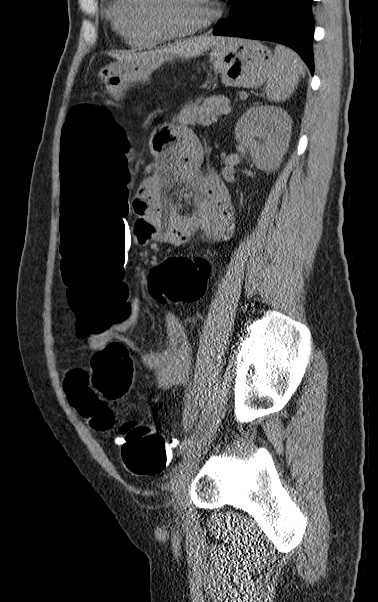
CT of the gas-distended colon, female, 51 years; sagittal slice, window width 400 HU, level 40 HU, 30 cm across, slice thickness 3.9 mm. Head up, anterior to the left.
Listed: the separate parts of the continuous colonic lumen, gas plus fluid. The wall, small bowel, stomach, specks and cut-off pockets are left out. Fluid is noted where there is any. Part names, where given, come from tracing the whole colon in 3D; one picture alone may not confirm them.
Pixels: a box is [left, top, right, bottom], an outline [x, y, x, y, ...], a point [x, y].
Position: supine (face up), as the fluid layers on the back side.
The plane lies 5 cm left of the midline. Colon lumen: 5 pieces.
1. Colonic loop: [60, 105, 130, 330]; 5.3 cm wide; under 5% fluid, contrast-tagged, about 1660 HU, up to 6 mm deep, fluid at [123, 222, 130, 254].
2. Colonic loop: [92, 343, 131, 397]; 2.6 cm wide.
3. Colonic loop: [122, 435, 175, 473]; 2.7 cm wide; fluid fills about 15%, tagged (730 HU), up to 10 mm deep, fluid at [163, 441, 175, 467].
4. Colonic loop: [127, 428, 143, 438]; 0.5 cm wide.
5. Colonic loop: [148, 258, 206, 301]; 3.0 cm wide.